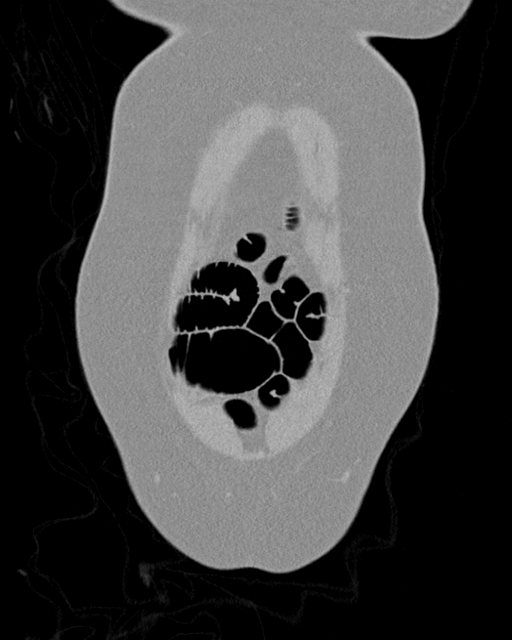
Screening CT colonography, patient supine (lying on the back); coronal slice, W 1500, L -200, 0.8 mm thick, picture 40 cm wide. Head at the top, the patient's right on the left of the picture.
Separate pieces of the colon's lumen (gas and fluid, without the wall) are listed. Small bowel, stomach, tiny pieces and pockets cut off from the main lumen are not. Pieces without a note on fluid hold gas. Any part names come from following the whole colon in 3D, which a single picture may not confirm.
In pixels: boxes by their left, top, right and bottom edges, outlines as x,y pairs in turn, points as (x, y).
One piece of colon lumen.
1. Cecum, near the midline: (l=169, t=329, r=279, b=392); 4.9 cm wide.